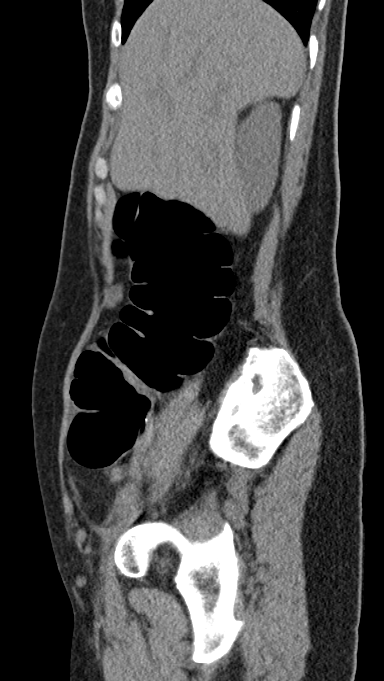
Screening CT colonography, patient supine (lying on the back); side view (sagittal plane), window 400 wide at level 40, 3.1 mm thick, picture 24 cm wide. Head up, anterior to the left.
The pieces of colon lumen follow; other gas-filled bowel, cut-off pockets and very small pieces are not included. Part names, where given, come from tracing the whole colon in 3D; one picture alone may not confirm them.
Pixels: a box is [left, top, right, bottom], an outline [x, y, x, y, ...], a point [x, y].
The plane lies 7 cm right of the midline. Colon lumen: 3 pieces.
1. Colonic loop: outline [87, 352, 99, 354, 112, 364, 123, 382, 148, 402, 130, 447, 101, 466, 78, 461, 69, 447, 69, 433, 78, 416, 100, 415, 108, 410, 78, 405, 72, 397, 73, 381, 80, 379, 75, 373, 77, 363]; 3.2 cm wide; gas only.
2. Colonic loop: outline [145, 193, 165, 204, 174, 202, 197, 211, 212, 226, 200, 235, 220, 236, 230, 252, 230, 261, 217, 268, 229, 270, 231, 290, 210, 296, 212, 300, 227, 302, 225, 321, 213, 334, 190, 335, 192, 340, 210, 346, 209, 357, 188, 373, 175, 371, 174, 383, 161, 389, 141, 378, 119, 356, 109, 339, 116, 324, 130, 329, 141, 340, 148, 339, 144, 331, 124, 321, 122, 313, 126, 307, 133, 307, 149, 318, 157, 316, 153, 308, 136, 304, 130, 295, 133, 288, 151, 283, 147, 279, 133, 279, 137, 261, 128, 244]; 4.4 cm wide; filled with gas.
3. Colonic loop: outline [129, 196, 136, 196, 135, 207, 123, 234, 121, 234, 117, 230, 115, 225, 117, 208, 120, 201, 123, 198]; 1.0 cm wide; no fluid.